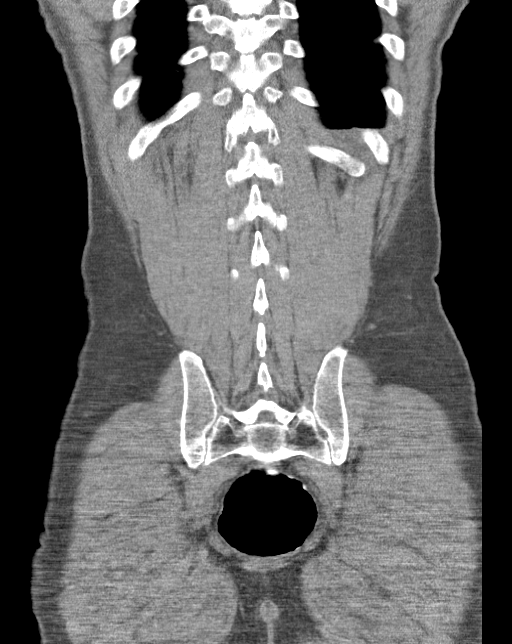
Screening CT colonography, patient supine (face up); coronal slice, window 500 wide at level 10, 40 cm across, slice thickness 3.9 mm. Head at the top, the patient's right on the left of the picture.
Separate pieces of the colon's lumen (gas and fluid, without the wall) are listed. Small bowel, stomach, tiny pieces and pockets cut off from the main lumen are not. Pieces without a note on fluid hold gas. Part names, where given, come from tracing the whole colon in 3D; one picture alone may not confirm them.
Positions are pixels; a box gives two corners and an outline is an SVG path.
Colon lumen: one piece.
1. Rectum near the sigmoid colon, across the midline: x1=219 y1=471 x2=315 y2=554; 6.2 cm wide; under 5% fluid, tagged (410 HU), fluid at x1=261 y1=471 x2=279 y2=476.